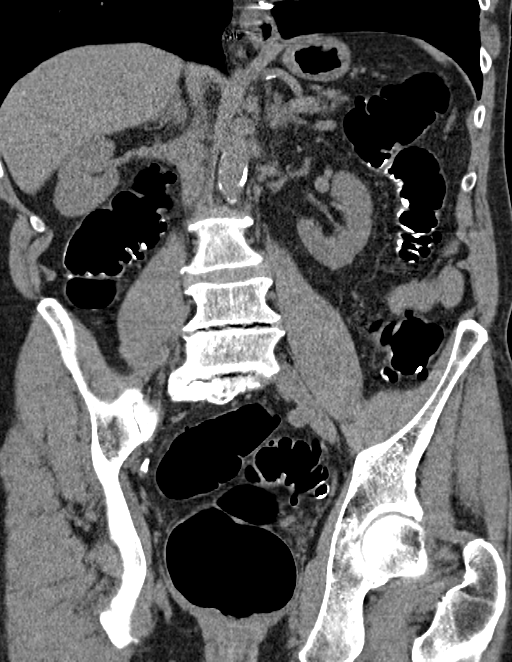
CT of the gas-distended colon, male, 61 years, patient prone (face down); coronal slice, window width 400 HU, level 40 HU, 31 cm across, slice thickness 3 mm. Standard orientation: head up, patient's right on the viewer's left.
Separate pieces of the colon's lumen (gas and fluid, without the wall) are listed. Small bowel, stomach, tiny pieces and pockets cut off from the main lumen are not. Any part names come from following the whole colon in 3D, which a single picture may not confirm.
Boxes give (left top right bottom), outlines (x y x y ...) and points (x y), in pixels.
Colon lumen: 10 pieces.
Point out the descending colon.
On the patient's left, outline (413 78 442 84 446 91 445 108 438 110 430 106 432 120 426 121 409 141 394 139 390 148 378 148 379 155 387 156 374 166 348 136 345 121 352 111 361 111 370 117 372 112 368 106 373 97 388 102 390 97 383 95 384 89 402 86), 2.6 cm wide, no fluid; on the patient's left, (391 149 443 209), 2.2 cm wide, gas, with bright residue at its wall; on the patient's left, (401 211 435 230), 1.1 cm wide, gas-filled; some tagged residue lies along the wall.
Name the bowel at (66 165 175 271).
Right colic (hepatic) flexure running into the ascending colon, 2.9 cm wide, gas-filled; some tagged residue lies along the wall.
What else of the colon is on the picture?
Ascending colon, on the patient's right, (68 279 112 306), 1.5 cm wide, gas only.
Sigmoid colon, on the patient's right, outline (249 406 279 420 247 453 235 452 239 461 235 473 223 481 216 479 213 488 187 496 176 498 165 493 158 470 176 439 187 429), 3.4 cm wide, gas only.
Rectum, (168 512 294 613), 5.2 cm wide, gas only.
Rectum, near the midline, (220 487 271 522), 1.8 cm wide, gas only.
Sigmoid colon, near the midline, outline (283 439 290 441 288 447 290 452 294 450 297 442 303 442 311 454 316 446 319 453 316 461 307 470 306 476 309 477 318 469 319 477 326 470 325 478 320 479 310 488 303 489 295 479 286 483 288 474 284 469 281 469 274 479 267 479 259 466 257 456 262 449 279 451 279 442), 1.6 cm wide, no fluid.
Junction of the sigmoid and descending colon, on the patient's left, outline (407 312 410 312 412 319 419 320 425 329 430 329 433 325 440 329 436 346 427 355 425 364 418 364 412 372 403 372 392 362 395 356 393 338 403 324 409 324 411 321), 2.2 cm wide, gas only.